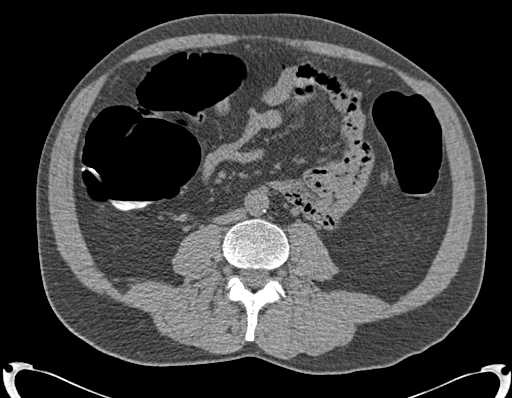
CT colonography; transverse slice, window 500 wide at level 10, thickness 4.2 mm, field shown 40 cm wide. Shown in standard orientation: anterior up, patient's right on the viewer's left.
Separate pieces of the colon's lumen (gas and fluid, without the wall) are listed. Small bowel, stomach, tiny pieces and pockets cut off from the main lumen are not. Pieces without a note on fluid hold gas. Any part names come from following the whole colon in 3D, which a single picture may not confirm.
In pixels: boxes by their left, top, right and bottom edges, outlines as x,y pairs in turn, points as (x, y).
Patient supine: fluid settles along the posterior wall.
Level: about 2 cm above the top of the iliac crests. Colon lumen: 4 pieces.
Ascending colon near the cecum, on the patient's right, at (l=83, t=107, r=199, b=210): 5.3 cm wide, about 5% fluid, tagged bright, near 220 HU, up to 10 mm deep, fluid at (l=112, t=198, r=153, b=210). Ascending colon, on the patient's right, at (l=84, t=171, r=101, b=195): 0.7 cm wide, gas-filled; some tagged residue lies along the wall. Transverse colon, on the patient's right, at (l=138, t=53, r=241, b=111): 3.9 cm wide. Descending colon, on the patient's left, at (l=374, t=93, r=440, b=192): 4.2 cm wide.